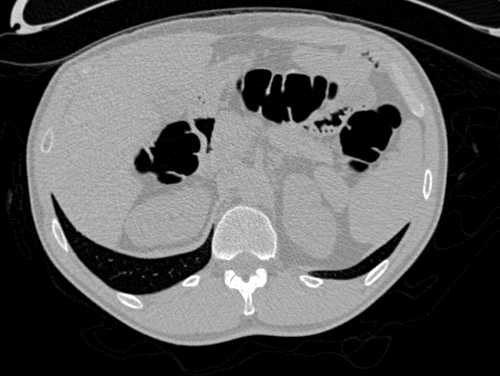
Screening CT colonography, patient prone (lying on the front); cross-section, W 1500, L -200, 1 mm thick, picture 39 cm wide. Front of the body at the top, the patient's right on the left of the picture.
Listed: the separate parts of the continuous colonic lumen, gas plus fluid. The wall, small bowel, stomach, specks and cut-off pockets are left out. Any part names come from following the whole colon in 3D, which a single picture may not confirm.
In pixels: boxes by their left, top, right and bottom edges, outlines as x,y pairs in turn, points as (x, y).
The slice lies about 13 cm above the iliac crests. Colon lumen: 5 pieces.
1. Hepatic flexure, on the patient's right: outline (182,121,189,127,183,132,194,134,199,143,198,150,191,153,197,159,194,170,189,174,166,170,164,172,166,174,180,178,176,182,166,183,162,182,154,171,137,169,135,161,140,152,143,150,153,163,154,155,150,148,156,146,155,143,168,125); 2.9 cm wide; no fluid.
2. Transverse colon, on the patient's left: (l=243, t=70, r=326, b=122); 2.2 cm wide; filled with gas.
3. Transverse colon near the left colic (splenic) flexure, on the patient's left: (l=329, t=84, r=336, b=97); 0.6 cm wide; no fluid.
4. Descending colon, on the patient's left: outline (384,105,394,107,399,113,400,121,396,127,390,127,391,133,383,149,376,146,370,147,378,153,378,156,372,161,367,161,344,153,340,134,344,127,349,131,352,128,348,123,352,115,370,110,377,113,379,107); 2.8 cm wide; gas-filled, no fluid.
5. Descending colon, on the patient's left: (l=350, t=161, r=367, b=170); 0.6 cm wide; filled with gas.